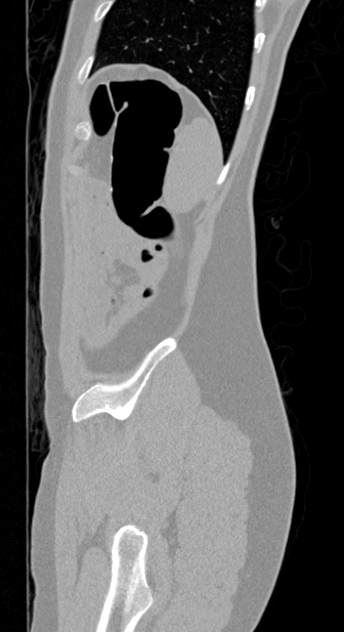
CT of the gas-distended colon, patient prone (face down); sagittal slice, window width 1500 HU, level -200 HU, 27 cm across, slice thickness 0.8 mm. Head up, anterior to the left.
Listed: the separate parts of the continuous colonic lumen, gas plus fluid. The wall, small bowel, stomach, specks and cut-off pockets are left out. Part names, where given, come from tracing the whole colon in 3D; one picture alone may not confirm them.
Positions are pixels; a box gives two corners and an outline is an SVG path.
The plane lies 11 cm left of the midline. The open lumen of the colon shows in 2 places.
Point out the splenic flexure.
x1=90 y1=85 x2=114 y2=134, 1.7 cm wide, gas only; descending colon running into the splenic flexure, x1=110 y1=80 x2=181 y2=238, 4.2 cm wide, filled with gas.